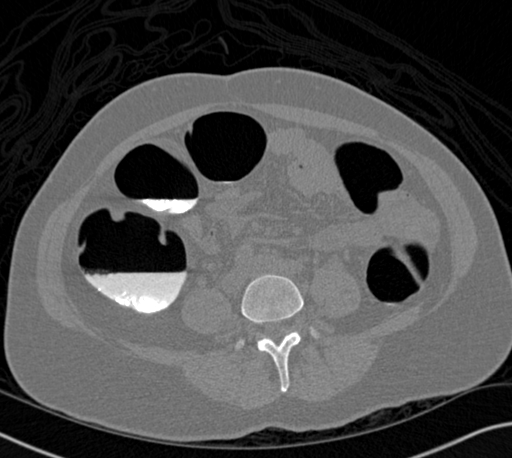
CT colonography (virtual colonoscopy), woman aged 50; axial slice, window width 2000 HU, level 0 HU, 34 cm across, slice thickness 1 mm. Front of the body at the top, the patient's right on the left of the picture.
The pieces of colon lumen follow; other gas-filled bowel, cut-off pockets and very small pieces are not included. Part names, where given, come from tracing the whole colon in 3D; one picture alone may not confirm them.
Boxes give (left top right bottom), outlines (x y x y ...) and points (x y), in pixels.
Patient supine: fluid settles along the back wall.
The slice lies at the iliac crests. The open lumen of the colon shows in 6 places.
Ascending colon, on the patient's right, at (79 209 185 313): 4.7 cm wide, fluid fills about 35%, tagged bright, near 680 HU, up to 30 mm deep, fluid at (86 269 185 313). Transverse colon, on the patient's right, at (115 144 197 213): 3.7 cm wide, 15% of it is fluid, contrast-tagged, about 1390 HU, up to 11 mm deep, fluid at (137 197 196 213). Transverse colon, on the patient's right, at (185 112 265 180): 4.6 cm wide, gas-filled, no fluid. Transverse colon, on the patient's left, at outline (350 143 362 143 384 151 401 174 396 187 376 193 376 206 371 212 364 212 354 203 336 162 337 150): 3.2 cm wide, gas-filled, no fluid. Descending colon, on the patient's left, at (367 249 418 301): 2.7 cm wide, gas-filled, no fluid. Descending colon, on the patient's left, at outline (408 246 418 247 424 251 427 259 427 272 424 278 412 260 412 257 407 250): 0.9 cm wide, gas only.